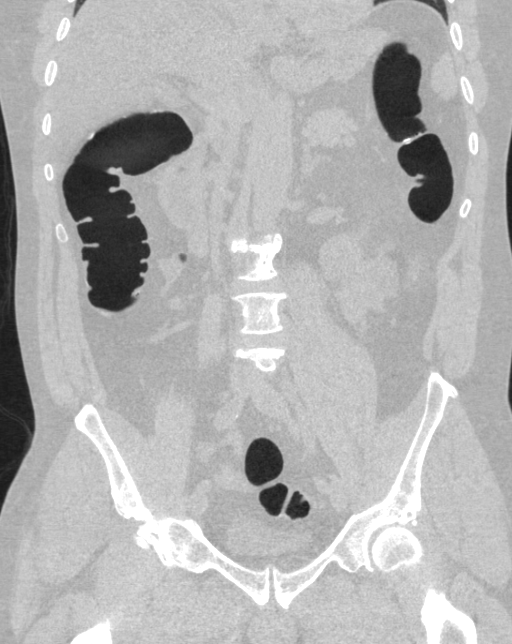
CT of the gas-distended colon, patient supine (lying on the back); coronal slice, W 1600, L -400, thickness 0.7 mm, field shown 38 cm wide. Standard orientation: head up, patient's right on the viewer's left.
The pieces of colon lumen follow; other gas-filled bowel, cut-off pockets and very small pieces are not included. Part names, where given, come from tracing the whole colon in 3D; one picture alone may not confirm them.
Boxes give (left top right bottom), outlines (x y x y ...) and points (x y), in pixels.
6 separate pieces of colon lumen.
1. Hepatic flexure running into the ascending colon, on the patient's right: outline (165 113 179 117 190 132 186 148 141 173 126 173 120 165 103 170 117 177 109 193 129 195 133 210 125 217 135 216 143 226 140 242 148 254 138 260 146 268 138 272 142 282 132 289 130 302 118 310 99 307 89 297 93 287 83 249 100 244 84 241 78 229 94 220 91 215 74 219 65 176 98 132 137 115); 4.1 cm wide; a trace of fluid.
2. Rectosigmoid region, near the midline: (246 439 281 483); 2.6 cm wide; gas-filled, no fluid.
3. Sigmoid colon, near the midline: (260 484 286 514); 1.6 cm wide; no fluid.
4. Sigmoid colon, on the patient's left: outline (295 492 297 492 298 495 300 495 298 503 301 504 304 501 306 501 308 509 304 515 297 515 296 517 292 517 292 515 287 512 287 509 290 506 289 505); 1.0 cm wide; filled with gas.
5. Descending colon running into the left colic (splenic) flexure, on the patient's left: (374 44 422 140); 3.3 cm wide; filled with gas.
6. Descending colon, on the patient's left: (399 134 451 221); 2.7 cm wide; gas-filled, no fluid.